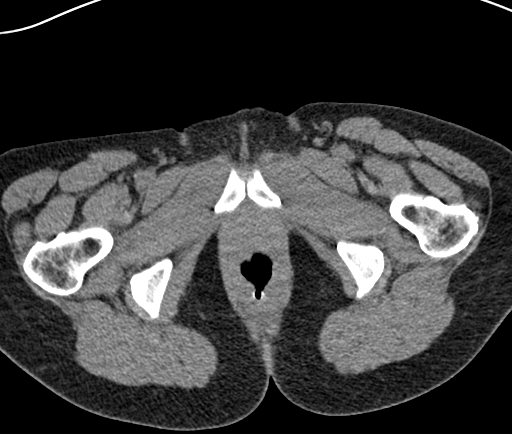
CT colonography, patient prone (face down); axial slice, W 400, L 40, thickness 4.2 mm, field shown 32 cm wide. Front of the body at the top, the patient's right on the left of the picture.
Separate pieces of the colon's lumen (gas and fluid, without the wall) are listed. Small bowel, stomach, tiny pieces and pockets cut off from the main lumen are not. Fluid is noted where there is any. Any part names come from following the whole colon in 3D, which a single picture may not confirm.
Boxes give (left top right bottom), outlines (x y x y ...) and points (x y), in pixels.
Level: about 16 cm below the top of the iliac crests. The open lumen of the colon shows in one place.
1. Rectum, near the midline: outline (255 258 259 258 267 262 269 266 269 275 264 280 261 288 258 287 254 281 245 275 243 272 244 268 251 268); 1.2 cm wide.